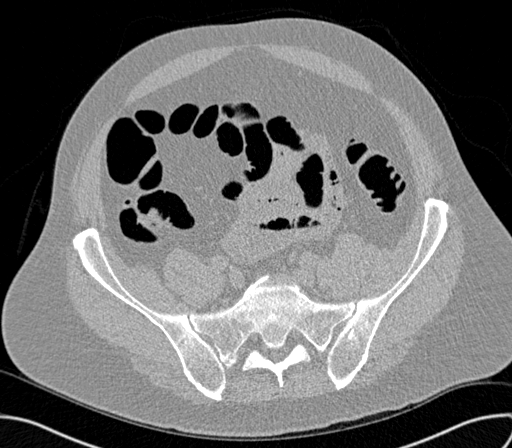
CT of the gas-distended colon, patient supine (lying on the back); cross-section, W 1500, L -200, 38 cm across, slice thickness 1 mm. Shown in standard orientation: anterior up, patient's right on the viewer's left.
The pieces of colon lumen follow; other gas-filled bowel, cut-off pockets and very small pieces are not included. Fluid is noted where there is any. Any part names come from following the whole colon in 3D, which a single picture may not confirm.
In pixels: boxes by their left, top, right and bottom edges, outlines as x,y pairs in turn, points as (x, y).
Level: about 5 cm below the top of the iliac crests. The open lumen of the colon shows in 4 places.
1. Cecum, on the patient's right: (l=107, t=118, r=155, b=183); 3.1 cm wide.
2. Cecum, on the patient's right: outline (157,161,159,162,161,167,160,180,155,186,151,188,142,188,140,184,141,179,147,174); 1.1 cm wide.
3. Sigmoid colon, on the patient's left: (l=347, t=143, r=366, b=163); 1.0 cm wide.
4. Sigmoid colon near the descending colon, on the patient's left: outline (377,155,386,159,385,166,387,168,392,167,389,173,390,180,393,181,396,174,399,176,394,182,395,189,398,190,402,182,404,183,402,190,395,195,393,201,394,207,390,211,383,210,384,207,377,204,381,203,384,200,383,198,380,196,372,197,375,191,368,188,359,175,360,169,366,161); 2.1 cm wide.